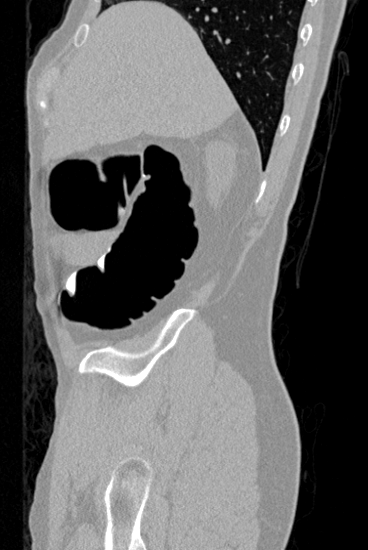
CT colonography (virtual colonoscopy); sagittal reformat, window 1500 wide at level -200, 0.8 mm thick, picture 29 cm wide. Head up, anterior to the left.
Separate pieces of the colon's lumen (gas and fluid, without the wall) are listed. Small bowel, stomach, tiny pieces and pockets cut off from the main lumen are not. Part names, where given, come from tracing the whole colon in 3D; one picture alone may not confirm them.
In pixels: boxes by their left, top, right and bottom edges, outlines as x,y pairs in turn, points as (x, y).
Patient prone: fluid settles along the anterior wall.
The plane lies 9 cm right of the midline. Colon lumen: 2 pieces.
1. Colon: (l=49, t=156, r=139, b=229); 4.4 cm wide; no fluid.
2. Colon: outline (150,145,170,153,178,162,181,178,189,189,187,205,197,230,196,245,189,257,180,258,183,270,173,280,172,288,160,298,151,295,154,305,137,318,129,317,129,324,101,328,69,319,62,310,62,292,70,297,75,295,66,288,73,272,92,266,105,271,98,260,110,252,107,249,124,230,134,203,146,191,145,181,151,178,144,172,144,153); 5.4 cm wide; a little fluid, tagged (900 HU), up to 9 mm deep, fluid at (l=98, t=254, r=106, b=266) and (l=66, t=272, r=77, b=292).